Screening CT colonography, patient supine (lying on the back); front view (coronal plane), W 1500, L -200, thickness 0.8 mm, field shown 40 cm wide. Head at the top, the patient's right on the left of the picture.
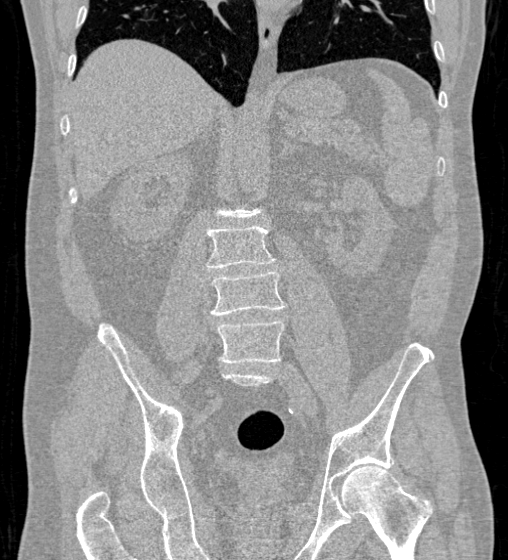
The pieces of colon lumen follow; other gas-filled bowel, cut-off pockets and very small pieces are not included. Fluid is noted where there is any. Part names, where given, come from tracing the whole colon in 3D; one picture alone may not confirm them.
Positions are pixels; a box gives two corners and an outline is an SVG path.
One piece of colon lumen.
1. Rectum, near the midline: x1=238 y1=412 x2=283 y2=448; 2.7 cm wide.